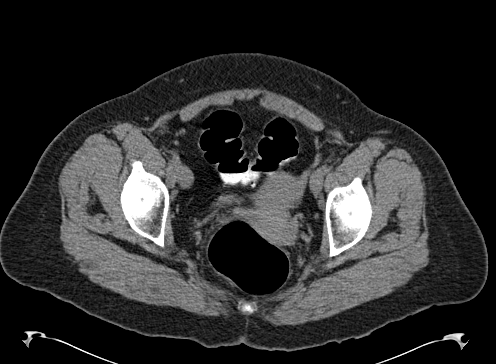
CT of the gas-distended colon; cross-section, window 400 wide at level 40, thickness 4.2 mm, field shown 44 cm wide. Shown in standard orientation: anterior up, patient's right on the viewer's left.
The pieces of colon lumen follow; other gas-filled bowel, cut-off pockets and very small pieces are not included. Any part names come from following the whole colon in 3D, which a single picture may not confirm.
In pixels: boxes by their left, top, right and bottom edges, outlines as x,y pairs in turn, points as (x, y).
Position: supine (face up), as the fluid layers on the posterior side.
Level: about 12 cm below the iliac crests. Colon lumen: 3 pieces.
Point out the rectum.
Near the midline, (l=210, t=224, r=287, b=291), 4.4 cm wide, no fluid.
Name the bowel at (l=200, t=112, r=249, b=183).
Sigmoid colon, 2.2 cm wide, about 15% fluid, tagged (280 HU), up to 13 mm deep, fluid at (l=221, t=169, r=249, b=183).
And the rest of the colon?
Sigmoid colon, near the midline, outline (277,120,283,121,292,130,292,136,296,142,296,152,279,159,272,168,262,169,258,163,259,161,263,161,263,157,259,151,259,145,264,139,270,142,274,140,274,135,271,133,267,134,266,129), 2.1 cm wide, filled with gas.